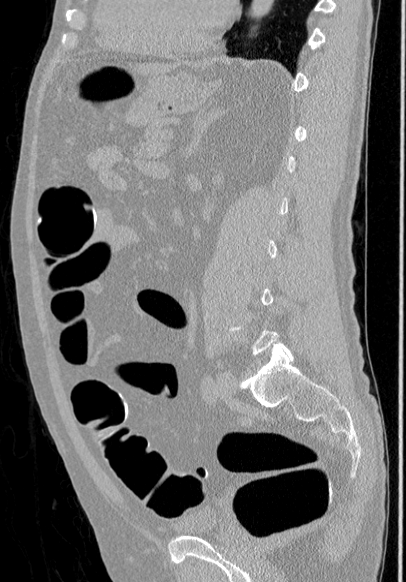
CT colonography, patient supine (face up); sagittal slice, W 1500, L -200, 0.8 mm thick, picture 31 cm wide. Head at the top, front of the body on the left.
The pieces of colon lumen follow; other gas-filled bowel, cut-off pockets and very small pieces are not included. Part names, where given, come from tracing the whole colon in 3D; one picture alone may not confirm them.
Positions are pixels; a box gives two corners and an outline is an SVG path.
The plane lies 4 cm left of the midline. The open lumen of the colon shows in 7 places.
1. Transverse colon: x1=38 y1=187 x2=92 y2=256; 3.8 cm wide; gas-filled; some tagged residue lies along the wall.
2. Sigmoid colon: x1=71 y1=380 x2=127 y2=428; 3.0 cm wide; under 5% fluid, tagged bright, near 790 HU, up to 5 mm deep, fluid at x1=122 y1=402 x2=127 y2=410.
3. Transverse colon: x1=80 y1=67 x2=133 y2=100; 2.4 cm wide; gas only.
4. Sigmoid colon: outline M122 429L128 431L119 437L121 442L134 435L143 437L146 440L144 451L147 454L157 453L166 465L159 479L142 498L117 475L105 456L104 441Z; 3.0 cm wide; gas only.
5. Sigmoid colon: x1=147 y1=474 x2=203 y2=517; 2.7 cm wide; gas only.
6. Rectum near the sigmoid colon: x1=217 y1=432 x2=316 y2=471; 2.9 cm wide; gas only.
7. Rectum: x1=233 y1=469 x2=332 y2=536; 4.2 cm wide; under 5% fluid, tagged bright, near 420 HU, up to 4 mm deep, fluid at x1=328 y1=483 x2=332 y2=502.